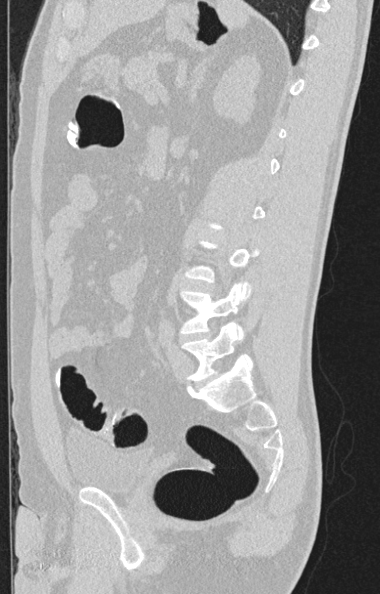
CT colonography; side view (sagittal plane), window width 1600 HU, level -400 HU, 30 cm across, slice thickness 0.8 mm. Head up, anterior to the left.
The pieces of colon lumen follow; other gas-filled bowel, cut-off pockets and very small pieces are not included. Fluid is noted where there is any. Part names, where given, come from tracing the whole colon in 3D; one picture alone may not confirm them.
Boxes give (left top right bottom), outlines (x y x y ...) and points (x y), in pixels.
The fluid lies against the anterior wall of the bowel, so the patient is prone (face down).
The plane lies 3 cm left of the midline. The open lumen of the colon shows in 4 places.
| Part | Place | Width | Content |
| --- | --- | --- | --- |
| sigmoid colon | outline (66 367 73 367 75 369 73 372 82 376 85 386 94 394 92 408 94 409 100 402 100 413 104 413 105 417 99 429 95 430 87 427 82 419 73 416 69 411 63 399 61 387 56 382 58 370) | 2.2 cm | about 5% fluid, tagged (900 HU), up to 5 mm deep, fluid at (56 372 61 384) |
| transverse colon | (67 95 123 146) | 3.4 cm | about 10% fluid, contrast-tagged, about 750 HU, up to 11 mm deep, fluid at (67 119 80 146) |
| sigmoid colon | (114 415 146 447) | 2.1 cm | gas |
| rectum near the sigmoid colon | outline (194 426 208 428 232 442 257 476 251 493 204 519 166 513 154 498 157 483 168 473 197 470 215 474 216 465 187 441 187 433) | 3.9 cm | gas |